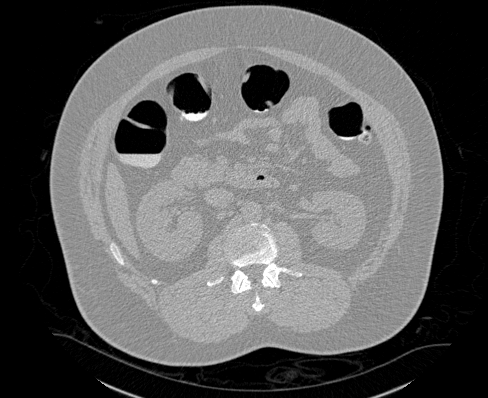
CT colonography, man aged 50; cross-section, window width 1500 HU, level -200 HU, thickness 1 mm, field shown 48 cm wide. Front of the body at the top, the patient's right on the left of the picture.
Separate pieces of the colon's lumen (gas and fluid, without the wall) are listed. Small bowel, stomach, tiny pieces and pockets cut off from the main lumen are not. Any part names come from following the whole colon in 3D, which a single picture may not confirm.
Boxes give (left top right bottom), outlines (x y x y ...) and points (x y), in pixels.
The fluid lies against the back wall of the bowel, so the patient is supine (lying on the back).
Level: about 8 cm above the top of the iliac crests. Colon lumen: 4 pieces.
1. Ascending colon, on the patient's right: (115 101 166 166); 3.7 cm wide; 20% of it is fluid, tagged (220 HU), up to 16 mm deep, fluid at (117 151 160 166).
2. Transverse colon, on the patient's right: outline (187 73 193 74 210 99 209 106 205 110 206 114 196 120 185 118 182 115 182 109 174 104 175 86 173 83 169 84 176 77); 3.0 cm wide; about 15% fluid, contrast-tagged, about 590 HU, up to 12 mm deep, fluid at (182 109 206 120).
3. Transverse colon, near the midline: (242 65 288 110); 3.1 cm wide; no fluid.
4. Descending colon, on the patient's left: (329 102 361 136); 2.9 cm wide; gas-filled; some tagged residue lies along the wall.